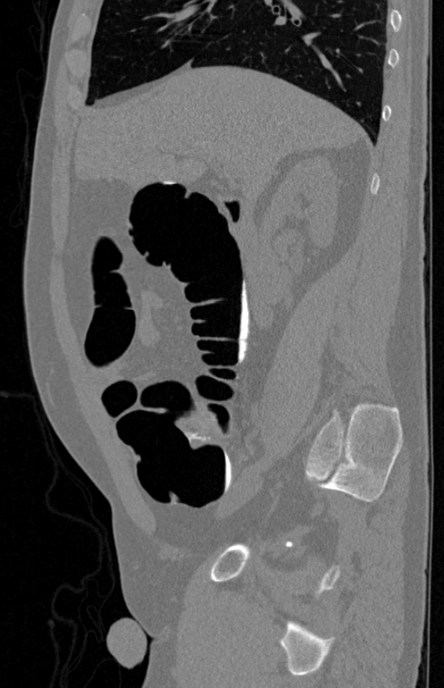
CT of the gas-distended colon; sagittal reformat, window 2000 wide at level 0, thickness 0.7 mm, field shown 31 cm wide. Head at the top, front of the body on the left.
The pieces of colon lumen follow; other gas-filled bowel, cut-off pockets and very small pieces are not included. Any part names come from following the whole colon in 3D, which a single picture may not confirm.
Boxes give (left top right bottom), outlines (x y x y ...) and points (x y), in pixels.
Patient supine (lying on the back): fluid settles along the back wall.
The plane lies 6 cm right of the midline. Colon lumen: 5 pieces.
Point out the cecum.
Outline (165 381 174 381 189 393 189 409 177 416 173 424 191 449 217 446 230 464 227 491 200 506 181 502 170 489 168 502 156 500 140 482 137 464 141 455 118 434 117 422 128 413 141 410 162 414 169 410 141 402 145 388), 3.9 cm wide, under 5% fluid, tagged bright, near 930 HU, up to 6 mm deep, fluid at (223 456 230 492).
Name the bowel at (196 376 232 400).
Ascending colon near the cecum, 1.4 cm wide, no fluid.
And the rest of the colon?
Right colic (hepatic) flexure running into the ascending colon, outline (158 183 182 186 184 199 192 193 205 196 225 219 227 231 236 244 249 321 243 357 232 365 206 362 202 356 214 352 200 349 197 343 238 342 239 338 192 332 194 324 206 320 193 318 191 310 225 299 220 296 189 300 185 288 190 283 173 273 170 262 151 264 147 260 149 252 141 253 129 232 133 229 130 213 136 194), 4.9 cm wide, 5% of it is fluid, contrast-tagged, about 990 HU, up to 9 mm deep, fluid at (237 282 249 361).
Upper cecum or lowest ascending colon, (209 404 228 427), 0.8 cm wide, no fluid.
Ascending colon, (210 369 234 378), 0.7 cm wide, no fluid.